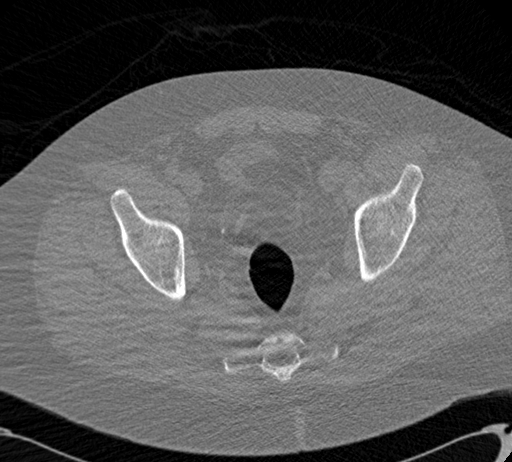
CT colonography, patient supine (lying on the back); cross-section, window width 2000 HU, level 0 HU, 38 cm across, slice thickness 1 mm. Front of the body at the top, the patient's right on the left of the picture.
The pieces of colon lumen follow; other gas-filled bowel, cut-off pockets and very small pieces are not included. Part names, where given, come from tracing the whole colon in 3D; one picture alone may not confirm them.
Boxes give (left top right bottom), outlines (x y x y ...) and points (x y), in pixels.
The slice lies about 11 cm below the iliac crests. Colon lumen: one piece.
1. Rectum, near the midline: (250 244 293 310); 3.1 cm wide; gas-filled, no fluid.